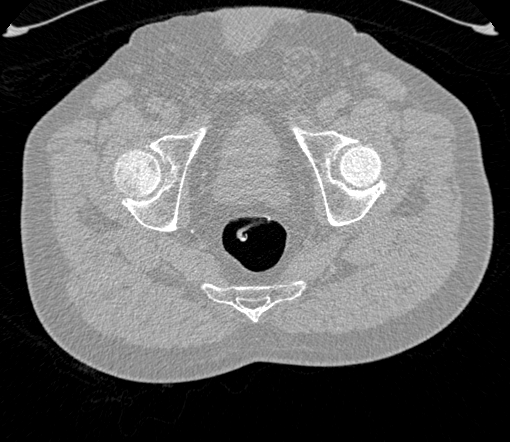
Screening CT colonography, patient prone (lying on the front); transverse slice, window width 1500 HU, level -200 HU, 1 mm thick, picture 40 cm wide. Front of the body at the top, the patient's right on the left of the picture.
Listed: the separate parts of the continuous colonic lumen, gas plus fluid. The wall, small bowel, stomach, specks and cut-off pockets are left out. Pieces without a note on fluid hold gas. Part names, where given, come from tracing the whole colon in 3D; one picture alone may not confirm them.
Positions are pixels; a box gives two corners and an outline is an SVG path.
The slice lies about 11 cm below the top of the iliac crests. One piece of colon lumen.
Rectum, near the midline, at x1=222 y1=219 x2=285 y2=271: 2.9 cm wide, gas, with bright residue at its wall.